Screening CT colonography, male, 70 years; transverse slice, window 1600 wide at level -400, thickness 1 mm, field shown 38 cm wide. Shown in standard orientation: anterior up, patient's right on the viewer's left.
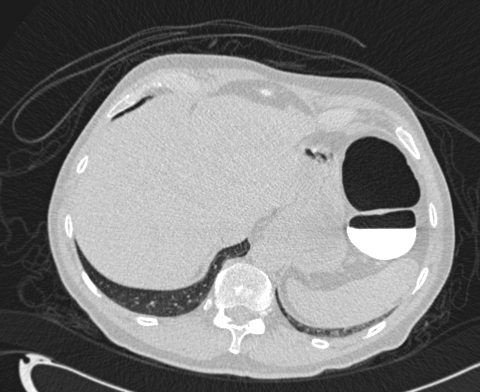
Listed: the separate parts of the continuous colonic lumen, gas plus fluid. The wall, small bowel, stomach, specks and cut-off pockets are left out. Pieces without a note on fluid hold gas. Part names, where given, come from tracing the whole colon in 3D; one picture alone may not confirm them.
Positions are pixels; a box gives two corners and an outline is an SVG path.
Patient supine (lying on the back): fluid settles along the back wall.
Height: about 16 cm above the iliac crests. 2 separate pieces of colon lumen.
| Part | Side | Place | Width | Content |
| --- | --- | --- | --- | --- |
| colonic loop | on the patient's left | x1=343 y1=137 x2=419 y2=210 | 5.1 cm | gas |
| colonic loop | on the patient's left | x1=348 y1=211 x2=415 y2=259 | 3.4 cm | 65% of it is fluid, tagged (980 HU), up to 27 mm deep, fluid at x1=348 y1=226 x2=415 y2=259 |